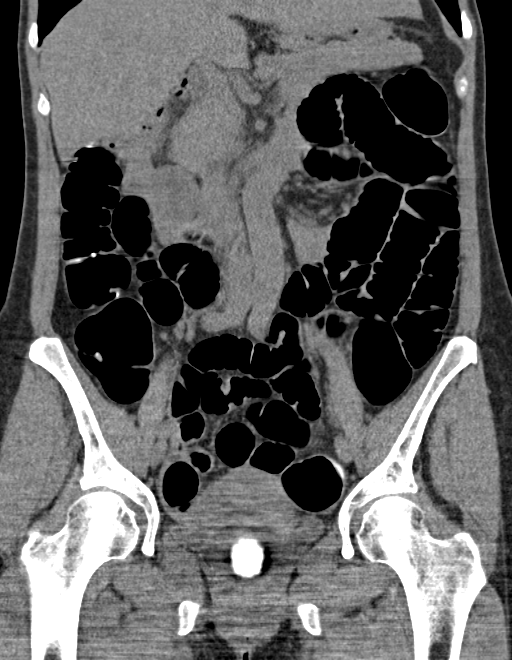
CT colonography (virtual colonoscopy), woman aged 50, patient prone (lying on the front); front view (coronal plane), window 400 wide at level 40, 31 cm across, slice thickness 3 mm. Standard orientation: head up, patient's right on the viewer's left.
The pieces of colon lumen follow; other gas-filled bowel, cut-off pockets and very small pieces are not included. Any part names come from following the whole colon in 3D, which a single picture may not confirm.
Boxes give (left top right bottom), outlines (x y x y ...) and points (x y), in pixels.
The open lumen of the colon shows in 8 places.
1. Transverse colon near the hepatic flexure, on the patient's right: (62 149 119 257); 2.5 cm wide; a trace of fluid.
2. Transverse colon, on the patient's right: (67 255 128 306); 2.3 cm wide; gas only.
3. Cecum, on the patient's right: outline (120 299 135 302 149 325 151 357 145 362 122 366 129 371 146 371 146 385 139 396 130 401 110 396 102 379 84 361 102 366 105 362 102 351 85 348 77 342 82 323); 3.3 cm wide; gas only.
4. Rectum, near the midline: (231 539 260 574); 1.4 cm wide; filled with fluid, tagged (740 HU).
5. Sigmoid colon, near the midline: (258 403 305 441); 1.9 cm wide; filled with gas.
6. Sigmoid colon, on the patient's left: (283 458 339 509); 2.7 cm wide; gas-filled, no fluid.
7. Sigmoid-descending junction, on the patient's left: (354 323 409 402); 3.1 cm wide; gas only.
8. Splenic flexure, on the patient's left: (384 72 445 132); 2.8 cm wide; gas-filled, no fluid.